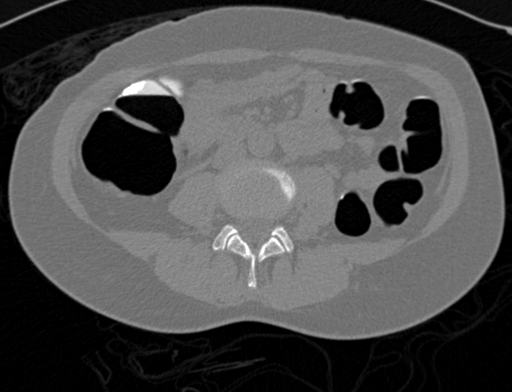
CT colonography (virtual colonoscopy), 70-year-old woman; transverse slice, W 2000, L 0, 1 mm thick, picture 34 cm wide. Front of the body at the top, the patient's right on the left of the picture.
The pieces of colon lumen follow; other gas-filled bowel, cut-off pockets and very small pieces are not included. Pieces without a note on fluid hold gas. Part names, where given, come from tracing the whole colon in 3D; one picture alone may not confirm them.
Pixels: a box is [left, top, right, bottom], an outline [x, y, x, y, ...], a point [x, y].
The fluid lies against the front wall of the bowel, so the patient is prone (lying on the front).
Height: about 1 cm above the iliac crests. Colon lumen: 6 pieces.
Ascending colon near the cecum, on the patient's right, at [82, 79, 183, 194]: 4.1 cm wide, about 10% fluid, contrast-tagged, about 700 HU, up to 13 mm deep, fluid at [119, 79, 177, 98]. Transverse colon, on the patient's left, at [330, 79, 382, 128]: 2.4 cm wide, almost all gas. Sigmoid colon, on the patient's left, at [335, 193, 369, 235]: 2.2 cm wide. Descending colon near the sigmoid colon, on the patient's left, at [374, 179, 421, 223]: 1.9 cm wide. Transverse colon, on the patient's left, at [379, 146, 397, 170]: 1.1 cm wide. Transverse colon, on the patient's left, at [402, 100, 441, 172]: 2.2 cm wide.